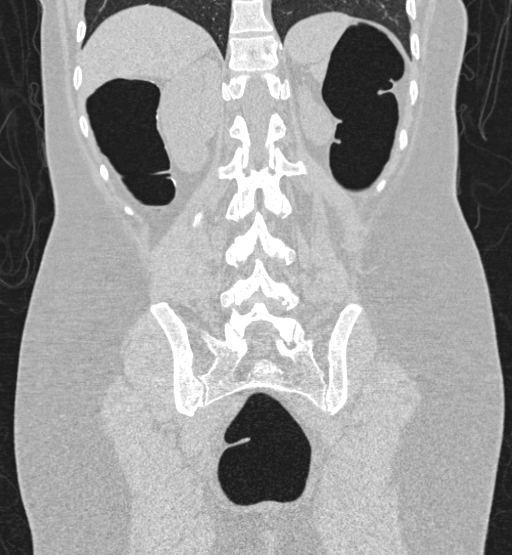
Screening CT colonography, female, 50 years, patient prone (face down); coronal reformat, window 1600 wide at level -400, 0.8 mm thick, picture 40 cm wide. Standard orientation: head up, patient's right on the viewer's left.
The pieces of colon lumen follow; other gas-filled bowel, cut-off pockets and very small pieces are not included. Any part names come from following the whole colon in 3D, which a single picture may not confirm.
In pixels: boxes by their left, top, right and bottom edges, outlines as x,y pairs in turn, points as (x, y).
Colon lumen: 3 pieces.
1. Hepatic flexure running into the ascending colon, on the patient's right: outline (115,79,145,81,158,88,155,128,168,168,151,174,169,174,165,178,171,180,174,193,166,204,145,204,136,198,98,144,87,99); 5.1 cm wide; gas only.
2. Rectum, across the midline: (l=218, t=393, r=310, b=504); 5.4 cm wide; gas only.
3. Descending colon running into the left colic (splenic) flexure, on the patient's left: (l=322, t=24, r=403, b=188); 4.9 cm wide; no fluid.